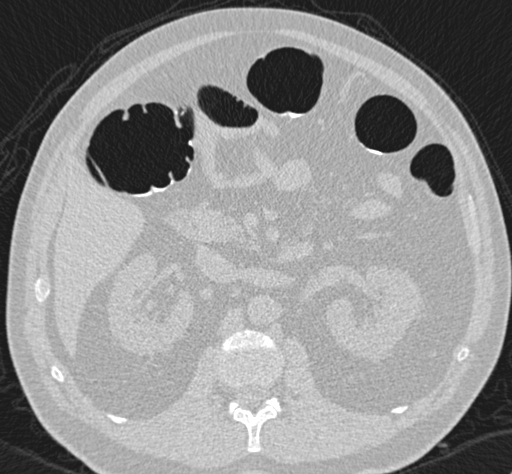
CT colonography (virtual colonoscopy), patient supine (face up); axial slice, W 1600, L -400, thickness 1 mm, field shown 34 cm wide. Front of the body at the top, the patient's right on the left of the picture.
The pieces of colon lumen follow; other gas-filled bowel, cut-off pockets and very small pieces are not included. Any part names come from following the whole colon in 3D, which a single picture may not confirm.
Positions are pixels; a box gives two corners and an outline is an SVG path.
Height: about 10 cm above the iliac crests. The open lumen of the colon shows in 5 places.
1. Colon, on the patient's right: x1=87 y1=157 x2=102 y2=182; 0.3 cm wide; filled with gas.
2. Colon, on the patient's right: x1=88 y1=103 x2=192 y2=196; 4.7 cm wide; a little fluid, contrast-tagged, about 480 HU, fluid at x1=139 y1=185 x2=164 y2=196.
3. Colon, near the midline: x1=247 y1=48 x2=322 y2=112; 4.1 cm wide; gas-filled; some tagged residue lies along the wall.
4. Colon, on the patient's left: x1=355 y1=95 x2=415 y2=151; 3.6 cm wide; gas-filled; some tagged residue lies along the wall.
5. Colon, on the patient's left: x1=411 y1=144 x2=454 y2=195; 2.4 cm wide; filled with gas.